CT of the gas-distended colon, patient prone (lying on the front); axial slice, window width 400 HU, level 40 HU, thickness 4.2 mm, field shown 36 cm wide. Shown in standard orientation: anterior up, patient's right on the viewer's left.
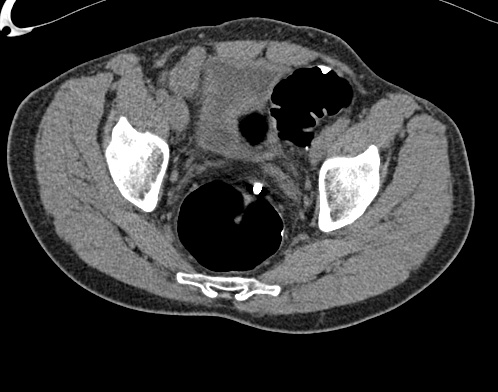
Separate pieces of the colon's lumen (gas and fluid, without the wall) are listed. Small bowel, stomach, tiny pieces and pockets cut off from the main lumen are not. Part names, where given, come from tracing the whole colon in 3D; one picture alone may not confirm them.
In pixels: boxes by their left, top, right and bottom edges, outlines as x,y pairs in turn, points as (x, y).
Level: about 12 cm below the iliac crests. Colon lumen: 2 pieces.
1. Rectum, near the midline: (l=179, t=184, r=281, b=269); 3.9 cm wide; filled with gas.
2. Sigmoid colon, on the patient's left: outline (315,68,323,75,332,72,344,82,348,98,332,113,326,106,320,108,321,115,310,109,307,113,313,123,303,124,298,129,300,134,309,135,309,138,306,143,298,144,285,137,279,128,279,121,271,110,281,110,284,106,275,102,272,96,276,87,296,71); 2.9 cm wide; gas-filled; some tagged residue lies along the wall.